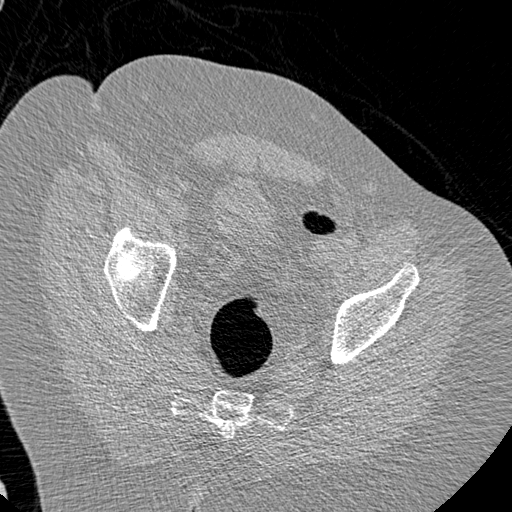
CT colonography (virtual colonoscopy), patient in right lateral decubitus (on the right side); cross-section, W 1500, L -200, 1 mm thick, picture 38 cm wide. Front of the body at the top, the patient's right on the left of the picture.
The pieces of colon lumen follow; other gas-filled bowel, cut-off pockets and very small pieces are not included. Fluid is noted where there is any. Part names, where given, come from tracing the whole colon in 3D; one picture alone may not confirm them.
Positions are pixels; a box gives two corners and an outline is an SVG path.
Level: about 12 cm below the top of the iliac crests. 2 separate pieces of colon lumen.
1. Rectum, near the midline: x1=210 y1=298 x2=272 y2=377; 4.3 cm wide; gas-filled; some tagged residue lies along the wall.
2. Sigmoid colon, on the patient's left: x1=303 y1=212 x2=335 y2=234; 1.4 cm wide.